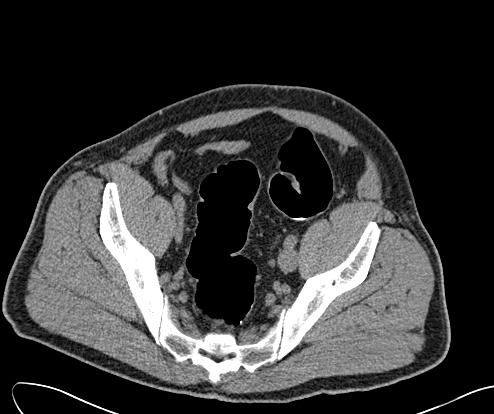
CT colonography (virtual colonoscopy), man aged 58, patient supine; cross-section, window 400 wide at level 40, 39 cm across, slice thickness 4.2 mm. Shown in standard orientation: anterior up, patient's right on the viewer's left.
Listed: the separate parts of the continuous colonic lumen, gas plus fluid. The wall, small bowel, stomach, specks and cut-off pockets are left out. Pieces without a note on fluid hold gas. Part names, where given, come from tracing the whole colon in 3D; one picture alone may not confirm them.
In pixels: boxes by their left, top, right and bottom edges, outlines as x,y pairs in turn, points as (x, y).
Height: about 10 cm below the top of the iliac crests. The open lumen of the colon shows in 2 places.
| Part | Side | Place | Width | Content |
| --- | --- | --- | --- | --- |
| rectum near the sigmoid colon | - | (l=187, t=162, r=258, b=321) | 4.0 cm | gas |
| sigmoid colon | on the patient's left | outline (298,130,310,135,327,166,331,181,331,193,325,206,306,216,288,214,271,195,272,182,277,175,299,196,304,195,297,176,282,168,281,153) | 2.7 cm | gas-filled; some tagged residue lies along the wall |
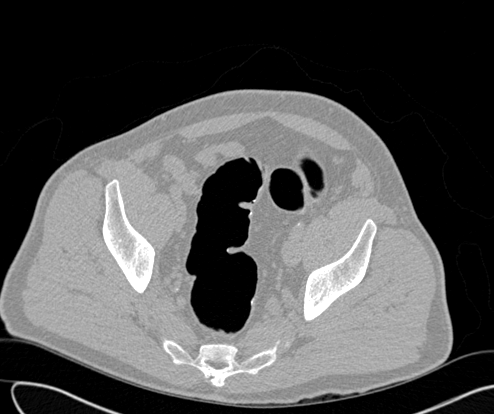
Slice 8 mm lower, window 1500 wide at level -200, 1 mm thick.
Colon lumen: 3 pieces.
| Part | Side | Place | Width | Content |
| --- | --- | --- | --- | --- |
| stretch from the rectum to the sigmoid colon | on the patient's right | (l=186, t=158, r=261, b=332) | 4.6 cm | gas-filled; some tagged residue lies along the wall |
| sigmoid colon | near the midline | (l=270, t=169, r=302, b=209) | 2.4 cm | gas |
| sigmoid colon | on the patient's left | (l=302, t=160, r=322, b=189) | 1.2 cm | gas |
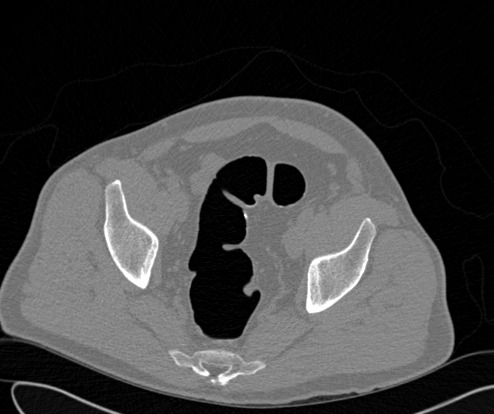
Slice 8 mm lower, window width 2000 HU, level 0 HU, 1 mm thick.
Colon lumen: 2 pieces.
| Part | Side | Place | Width | Content |
| --- | --- | --- | --- | --- |
| stretch from the rectum to the sigmoid colon | on the patient's right | outline (243,157,264,161,265,190,263,194,252,195,253,203,246,203,221,189,225,198,241,209,245,223,243,238,238,243,223,243,221,248,240,249,248,257,252,274,241,290,248,297,258,291,259,297,239,335,213,337,195,321,190,289,197,272,189,268,189,262,197,245,200,212,210,185,223,167) | 4.2 cm | gas, with bright residue at its wall |
| sigmoid colon | near the midline | (l=273, t=164, r=304, b=205) | 2.4 cm | gas |